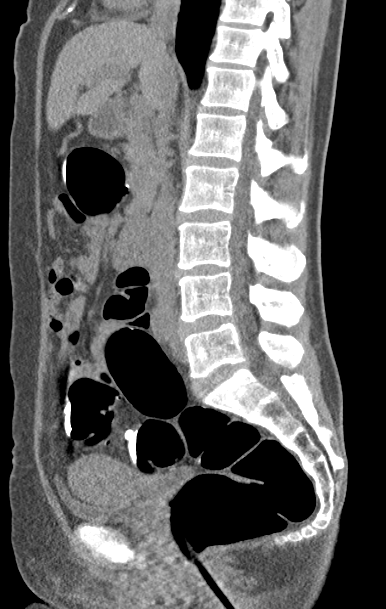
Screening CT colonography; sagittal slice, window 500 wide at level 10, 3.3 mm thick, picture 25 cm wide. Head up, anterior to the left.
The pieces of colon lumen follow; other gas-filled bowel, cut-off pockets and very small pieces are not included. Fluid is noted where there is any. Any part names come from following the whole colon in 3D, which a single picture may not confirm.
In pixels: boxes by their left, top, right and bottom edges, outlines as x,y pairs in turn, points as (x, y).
The fluid lies against the front wall of the bowel, so the patient is prone (face down).
The plane lies in the midline. Colon lumen: 6 pieces.
Sigmoid colon at (l=64, t=379, r=113, b=440): 2.1 cm wide, about 10% fluid, tagged bright, near 1000 HU, up to 7 mm deep, fluid at (l=64, t=401, r=73, b=433). Transverse colon at (l=67, t=148, r=123, b=213): 3.4 cm wide, gas-filled; some tagged residue lies along the wall. Sigmoid colon at (l=107, t=329, r=184, b=417): 3.6 cm wide. Sigmoid colon at (l=125, t=421, r=182, b=468): 2.4 cm wide, about 15% fluid, tagged bright, near 1000 HU, up to 10 mm deep, fluid at (l=125, t=430, r=139, b=458). Rectum near the sigmoid colon at outline (265,441,281,447,308,480,313,495,311,511,301,519,291,519,274,510,275,516,285,523,282,528,214,542,198,550,180,527,183,547,173,528,172,503,192,480,203,475,217,475,246,487,265,485,264,479,233,469): 4.4 cm wide. Sigmoid colon near the rectum at outline (194,407,213,411,227,418,223,428,227,429,233,423,246,425,254,430,257,440,225,466,204,466,202,459,207,447,203,446,193,455,181,422,183,413): 2.4 cm wide.